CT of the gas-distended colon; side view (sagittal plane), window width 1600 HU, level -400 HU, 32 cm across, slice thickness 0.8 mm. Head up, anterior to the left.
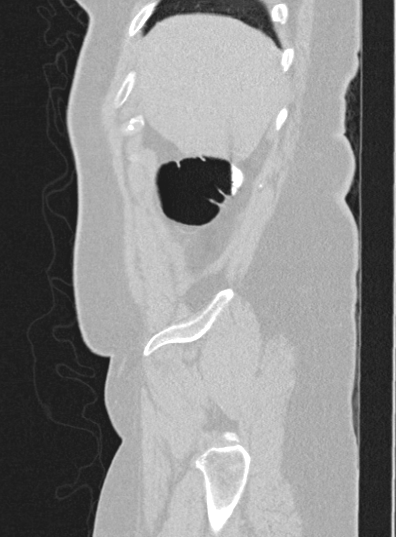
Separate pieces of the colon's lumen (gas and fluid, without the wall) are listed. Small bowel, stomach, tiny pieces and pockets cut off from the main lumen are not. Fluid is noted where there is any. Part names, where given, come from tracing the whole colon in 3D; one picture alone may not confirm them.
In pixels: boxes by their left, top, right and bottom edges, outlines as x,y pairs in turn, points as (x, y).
Position: supine, as the fluid layers on the posterior side.
The plane lies 12 cm right of the midline. Colon lumen: one piece.
1. Ascending colon near the hepatic flexure: (l=157, t=157, r=243, b=224); 4.0 cm wide; about 5% fluid, tagged bright, near 590 HU, up to 11 mm deep, fluid at (l=230, t=164, r=243, b=194).